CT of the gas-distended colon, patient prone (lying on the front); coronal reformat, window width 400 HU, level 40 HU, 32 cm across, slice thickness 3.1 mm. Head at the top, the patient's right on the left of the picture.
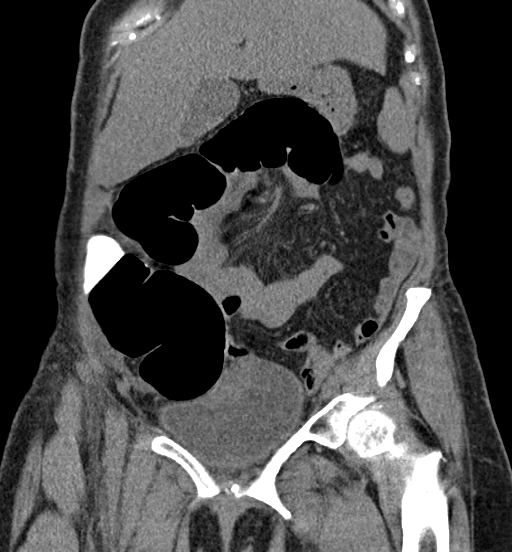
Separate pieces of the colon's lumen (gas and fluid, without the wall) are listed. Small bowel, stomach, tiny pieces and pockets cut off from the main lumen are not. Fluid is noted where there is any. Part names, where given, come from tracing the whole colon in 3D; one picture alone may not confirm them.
Positions are pixels; a box gives two corners and an outline is an SVG path.
Colon lumen: 4 pieces.
1. Colon, on the patient's right: outline M93 237H107L112 239L122 254L108 271L89 290H86L85 269L88 243Z; 1.9 cm wide; filled with fluid, contrast-tagged, about 1230 HU.
2. Colon, on the patient's right: outline M125 256L133 257L147 270L136 291L155 274L171 273L201 289L219 311L223 328L220 369L211 385L196 395H167L143 376V362L163 346V341L140 354H128L113 344L97 317L90 296Z; 4.1 cm wide.
3. Colon, on the patient's right: outline M187 156L204 160L221 175L223 185L211 203L197 206L191 201L188 218L175 213L165 215L168 220L188 224L195 236V246L188 258L165 262L148 253L138 238L119 226L114 210L128 184Z; 3.1 cm wide.
4. Colon, across the midline: outline M273 100L301 101L328 124L336 141L338 163L323 181L310 180L291 167L294 147L288 144L283 146V162L268 165L259 158L255 168L243 169L237 164L231 169L224 168L203 153L205 146L246 111Z; 3.2 cm wide.